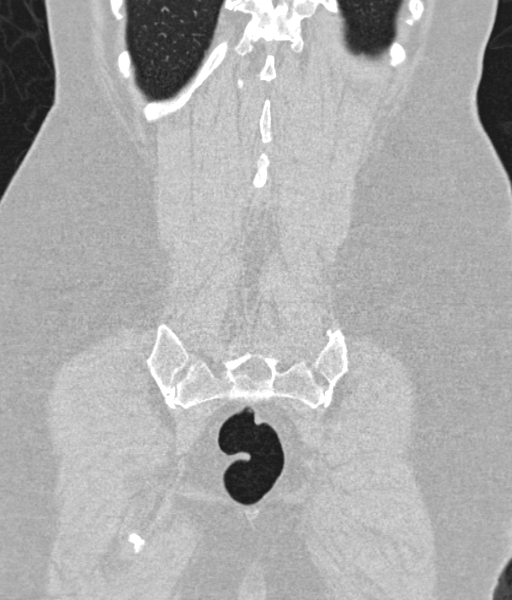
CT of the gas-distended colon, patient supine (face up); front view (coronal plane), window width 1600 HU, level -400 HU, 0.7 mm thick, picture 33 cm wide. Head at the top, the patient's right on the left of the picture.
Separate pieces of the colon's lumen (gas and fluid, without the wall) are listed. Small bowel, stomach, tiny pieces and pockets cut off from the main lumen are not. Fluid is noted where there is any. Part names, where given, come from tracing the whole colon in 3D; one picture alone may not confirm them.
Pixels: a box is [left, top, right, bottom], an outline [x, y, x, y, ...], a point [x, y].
The open lumen of the colon shows in one place.
| Part | Side | Place | Width |
| --- | --- | --- | --- |
| rectum near the sigmoid colon | near the midline | [219, 410, 283, 503] | 2.6 cm |